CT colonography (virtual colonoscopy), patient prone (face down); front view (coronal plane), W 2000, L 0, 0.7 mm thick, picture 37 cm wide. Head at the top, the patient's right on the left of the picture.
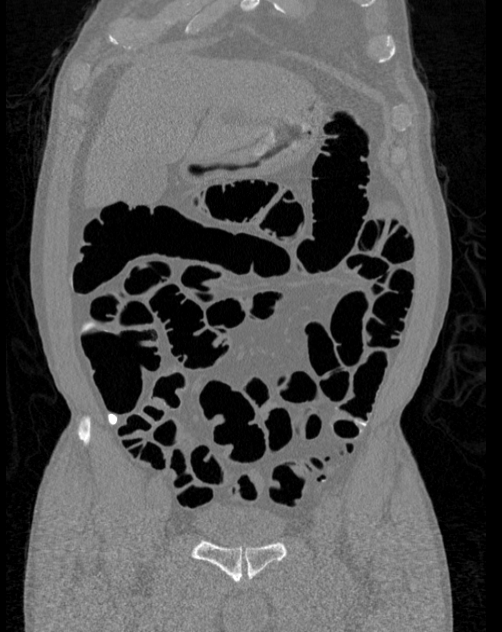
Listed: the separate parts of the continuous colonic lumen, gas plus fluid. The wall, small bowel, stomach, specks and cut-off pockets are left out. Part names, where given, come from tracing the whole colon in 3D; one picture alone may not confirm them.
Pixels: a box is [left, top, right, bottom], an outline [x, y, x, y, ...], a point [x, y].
The open lumen of the colon shows in 8 places.
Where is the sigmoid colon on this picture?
Near the midline, outline [213, 381, 229, 386, 249, 403, 254, 414, 246, 423, 249, 426, 256, 425, 264, 440, 264, 450, 255, 460, 234, 460, 231, 457, 234, 444, 214, 440, 215, 427, 223, 424, 226, 418, 222, 413, 215, 413, 208, 419, 200, 402, 205, 386], 2.3 cm wide, filled with gas; on the patient's left, outline [283, 465, 287, 466, 296, 477, 303, 481, 300, 496, 295, 497, 292, 500, 293, 504, 291, 505, 277, 502, 270, 495, 270, 489, 279, 490, 281, 488, 280, 482, 273, 478, 273, 473, 275, 468], 1.6 cm wide, gas-filled, no fluid; on the patient's left, [334, 421, 357, 437], 1.2 cm wide, gas-filled; some tagged residue lies along the wall; sigmoid colon near the descending colon, on the patient's left, outline [377, 352, 384, 354, 386, 365, 374, 393, 373, 401, 370, 404, 371, 409, 365, 413, 365, 420, 363, 417, 354, 415, 340, 407, 356, 396, 354, 392, 354, 375, 359, 367, 364, 365, 369, 357], 1.9 cm wide, no fluid.
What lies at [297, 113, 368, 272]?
Transverse colon near the left colic (splenic) flexure, 3.7 cm wide, no fluid.
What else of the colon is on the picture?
Transverse colon, across the midline, outline [119, 202, 129, 211, 145, 206, 151, 216, 156, 207, 165, 206, 203, 228, 264, 239, 286, 252, 288, 268, 281, 274, 262, 276, 254, 270, 252, 261, 247, 272, 237, 273, 220, 263, 153, 251, 129, 259, 116, 274, 91, 290, 76, 291, 75, 267, 85, 256, 81, 248, 92, 245, 85, 241, 85, 228, 95, 219, 103, 225, 102, 210], 3.6 cm wide, filled with gas.
Cecum, on the patient's right, outline [124, 331, 149, 331, 151, 342, 137, 342, 141, 347, 155, 347, 156, 351, 152, 353, 159, 357, 159, 361, 154, 370, 139, 365, 140, 393, 133, 408, 118, 413, 106, 406, 94, 379, 96, 370, 85, 353, 81, 338, 98, 332, 119, 336], 3.5 cm wide, gas, with bright residue at its wall.
Cecum, on the patient's right, [121, 302, 152, 329], 1.9 cm wide, 20% of it is fluid, not tagged, about 20 HU, fluid at [124, 322, 152, 329].